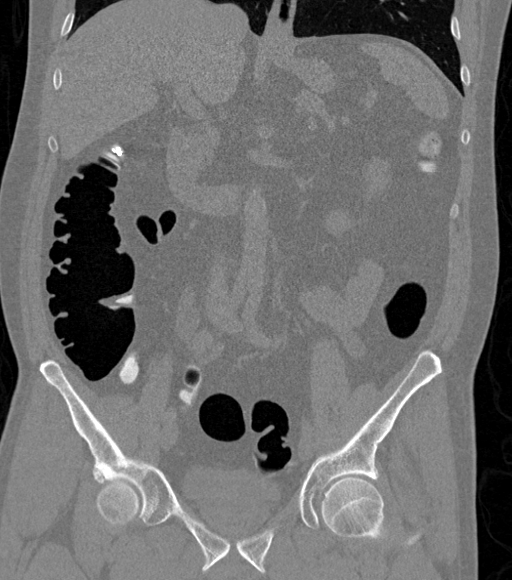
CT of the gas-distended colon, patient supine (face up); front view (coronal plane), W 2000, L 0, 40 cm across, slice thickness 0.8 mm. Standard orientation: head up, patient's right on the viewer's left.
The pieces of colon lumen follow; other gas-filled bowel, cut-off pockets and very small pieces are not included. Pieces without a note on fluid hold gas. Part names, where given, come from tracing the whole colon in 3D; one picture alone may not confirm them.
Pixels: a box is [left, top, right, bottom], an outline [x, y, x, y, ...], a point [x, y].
4 separate pieces of colon lumen.
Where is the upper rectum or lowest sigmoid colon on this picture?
Near the midline, [200, 393, 244, 440], 3.3 cm wide.
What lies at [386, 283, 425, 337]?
Descending colon near the sigmoid colon, 2.7 cm wide.
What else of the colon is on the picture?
Stretch from the ascending colon to the cecum, on the patient's right, outline [113, 144, 123, 151, 119, 166, 98, 165, 116, 175, 114, 186, 105, 187, 113, 193, 106, 213, 119, 237, 114, 250, 129, 256, 133, 278, 126, 291, 96, 301, 114, 312, 131, 308, 134, 328, 116, 364, 89, 379, 66, 354, 74, 342, 63, 344, 65, 338, 55, 331, 55, 321, 68, 312, 53, 315, 49, 306, 56, 295, 48, 291, 47, 278, 53, 267, 66, 275, 62, 265, 72, 259, 54, 263, 49, 254, 56, 241, 66, 244, 71, 237, 54, 234, 57, 220, 68, 221, 55, 210, 71, 195, 66, 185, 74, 176, 83, 179, 80, 171, 89, 165, 84, 164, 98, 163], 4.4 cm wide, a little fluid, contrast-tagged, about 430 HU, fluid at [84, 144, 123, 167].
Sigmoid colon, near the midline, [252, 401, 290, 469], 1.9 cm wide.